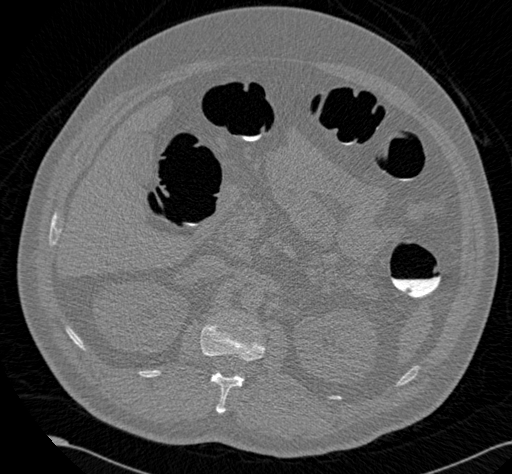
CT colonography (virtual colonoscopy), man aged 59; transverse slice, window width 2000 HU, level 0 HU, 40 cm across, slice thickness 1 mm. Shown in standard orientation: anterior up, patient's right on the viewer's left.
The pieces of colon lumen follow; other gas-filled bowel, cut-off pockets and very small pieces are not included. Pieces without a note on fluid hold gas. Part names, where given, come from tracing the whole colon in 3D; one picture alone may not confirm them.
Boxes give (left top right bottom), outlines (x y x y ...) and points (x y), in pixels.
Patient supine (face up): fluid settles along the posterior wall.
The slice lies about 10 cm above the top of the iliac crests. 6 separate pieces of colon lumen.
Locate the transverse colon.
Transverse colon running into the right colic (hepatic) flexure, on the patient's right, (148 134 221 224), 4.3 cm wide, gas-filled; some tagged residue lies along the wall; near the midline, (203 83 273 141), 3.4 cm wide, fluid fills about 5%, tagged (970 HU), up to 6 mm deep, fluid at (240 134 261 141); on the patient's left, (312 95 319 111), 0.5 cm wide; on the patient's left, (320 88 384 142), 3.0 cm wide, gas-filled; some tagged residue lies along the wall; on the patient's left, (378 134 424 177), 2.8 cm wide, gas-filled; some tagged residue lies along the wall.
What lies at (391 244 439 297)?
Descending colon, 3.2 cm wide, about 35% fluid, tagged bright, near 950 HU, up to 18 mm deep, fluid at (392 275 439 297).
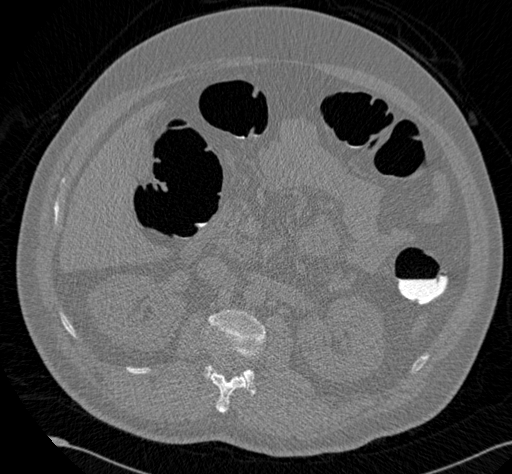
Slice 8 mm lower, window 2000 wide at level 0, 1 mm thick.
Colon lumen: 5 pieces.
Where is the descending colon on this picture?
On the patient's left, (396 248 446 303), 3.1 cm wide, fluid fills about 50%, tagged (970 HU), up to 22 mm deep, fluid at (398 276 446 303).
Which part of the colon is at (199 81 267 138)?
Transverse colon, 3.7 cm wide.
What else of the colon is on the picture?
Transverse colon running into the right colic (hepatic) flexure, on the patient's right, (134 128 222 236), 4.3 cm wide, gas-filled; some tagged residue lies along the wall.
Transverse colon, on the patient's left, (321 93 392 144), 3.4 cm wide.
Transverse colon, on the patient's left, outline (403 120 414 124 417 134 411 135 410 138 421 142 423 159 414 171 407 175 383 173 375 164 376 153 390 138 396 125), 3.0 cm wide.
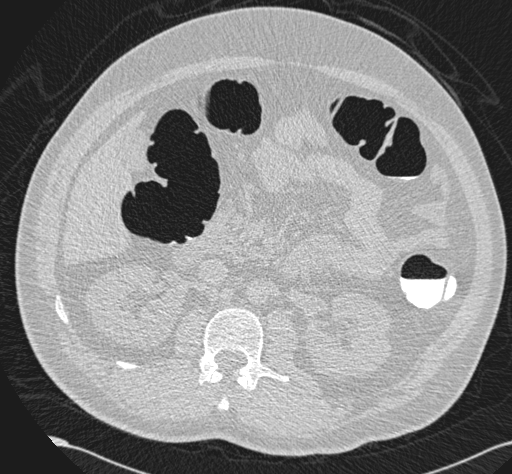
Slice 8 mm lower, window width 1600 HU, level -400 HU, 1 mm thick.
The open lumen of the colon shows in 5 places.
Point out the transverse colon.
Transverse colon running into the right colic (hepatic) flexure, on the patient's right, outline (173 110 185 112 197 126 192 131 204 135 219 179 214 210 208 219 201 220 201 232 194 236 184 234 183 242 163 242 134 233 122 216 123 201 129 192 136 196 137 184 153 181 163 188 168 185 168 179 155 171 158 163 150 162 147 152 155 143 151 136 159 121), 4.2 cm wide; near the midline, (207 80 260 133), 3.5 cm wide; on the patient's left, outline (347 97 376 100 381 102 384 109 391 108 394 112 393 116 383 124 385 127 390 124 390 126 371 159 360 153 360 148 367 142 364 138 356 144 351 144 333 125 334 117), 3.2 cm wide; on the patient's left, (376 118 425 175), 2.9 cm wide, gas, with bright residue at its wall.
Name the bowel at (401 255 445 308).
Descending colon, 3.3 cm wide, 60% of it is fluid, contrast-tagged, about 950 HU, up to 26 mm deep, fluid at (401 276 445 308).